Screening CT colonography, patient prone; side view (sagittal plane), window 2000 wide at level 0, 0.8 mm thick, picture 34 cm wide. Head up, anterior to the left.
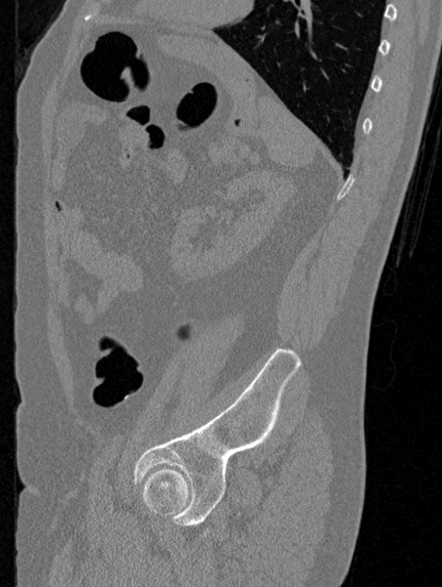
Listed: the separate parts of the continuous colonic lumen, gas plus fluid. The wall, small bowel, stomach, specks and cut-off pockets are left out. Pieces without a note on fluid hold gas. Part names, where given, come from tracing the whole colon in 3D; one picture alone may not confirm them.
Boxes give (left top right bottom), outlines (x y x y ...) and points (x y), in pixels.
The plane lies 6 cm left of the midline. Colon lumen: 3 pieces.
1. Transverse colon near the left colic (splenic) flexure: outline (113 32 131 39 135 45 134 56 143 62 147 72 146 83 141 88 135 83 131 67 123 67 119 79 126 85 127 93 121 100 107 99 94 92 85 83 81 73 83 60 95 49 99 38); 3.0 cm wide.
2. Sigmoid colon: outline (106 338 120 346 134 360 135 369 142 377 140 385 135 390 131 389 120 401 109 406 98 404 94 399 94 390 105 379 104 376 97 376 97 363 107 357 114 348 111 346 102 348 101 342); 2.5 cm wide.
3. Descending colon near the left colic (splenic) flexure: (177 83 215 126); 2.3 cm wide.